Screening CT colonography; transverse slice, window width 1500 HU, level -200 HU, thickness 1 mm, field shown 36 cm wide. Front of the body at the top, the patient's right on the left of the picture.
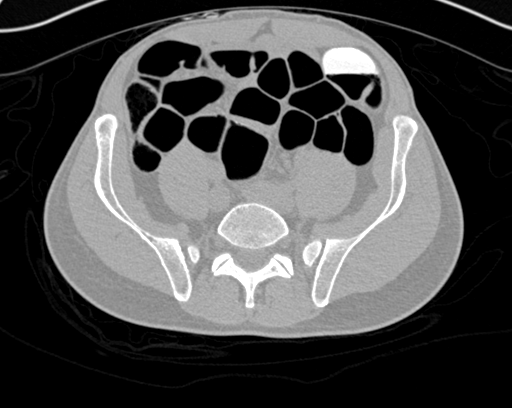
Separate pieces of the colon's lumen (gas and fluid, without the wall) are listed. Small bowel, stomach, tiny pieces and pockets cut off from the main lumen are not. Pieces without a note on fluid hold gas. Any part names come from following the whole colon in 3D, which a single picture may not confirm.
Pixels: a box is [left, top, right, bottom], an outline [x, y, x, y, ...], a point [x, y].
Position: prone (face down), as the fluid layers on the anterior side.
The slice lies about 4 cm below the iliac crests. Colon lumen: 3 pieces.
Colonic loop, near the midline, at [222, 122, 267, 178]: 2.9 cm wide. Colonic loop, near the midline, at [230, 88, 279, 123]: 2.1 cm wide. Colonic loop, on the patient's left, at outline [341, 47, 362, 51, 375, 63, 377, 73, 374, 77, 378, 79, 376, 82, 380, 88, 380, 99, 376, 105, 371, 105, 366, 100, 375, 87, 375, 78, 369, 79, 355, 99, 327, 76, 326, 52]: 2.9 cm wide, about 60% fluid, contrast-tagged, about 600 HU, up to 21 mm deep, fluid at [326, 47, 377, 76].